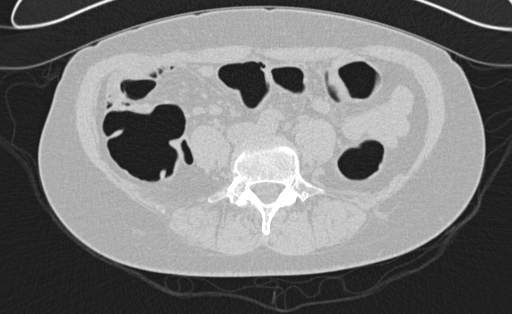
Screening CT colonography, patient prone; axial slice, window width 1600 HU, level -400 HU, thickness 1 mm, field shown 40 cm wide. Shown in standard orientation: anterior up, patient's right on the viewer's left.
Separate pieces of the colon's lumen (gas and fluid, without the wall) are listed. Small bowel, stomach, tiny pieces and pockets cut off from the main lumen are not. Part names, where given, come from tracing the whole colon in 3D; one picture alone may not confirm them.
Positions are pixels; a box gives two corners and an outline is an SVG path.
Height: at the top of the iliac crests. Colon lumen: 5 pieces.
1. Cecum, on the patient's right: x1=103 y1=105 x2=184 y2=180; 4.0 cm wide; gas-filled, no fluid.
2. Transverse colon, near the midline: outline M248 62L261 63L264 66H260L259 69L263 73L266 91L253 107L248 106L244 102L241 91L238 88L227 85L219 76V70L223 66Z; 2.3 cm wide; filled with gas.
3. Transverse colon, near the midline: x1=272 y1=63 x2=303 y2=91; 1.7 cm wide; 10% of it is fluid, up to 4 mm deep, fluid at x1=279 y1=63 x2=292 y2=67.
4. Junction of the sigmoid and descending colon, on the patient's left: x1=338 y1=141 x2=382 y2=178; 2.4 cm wide; gas only.
5. Transverse colon, on the patient's left: x1=339 y1=60 x2=375 y2=97; 2.3 cm wide; gas only.